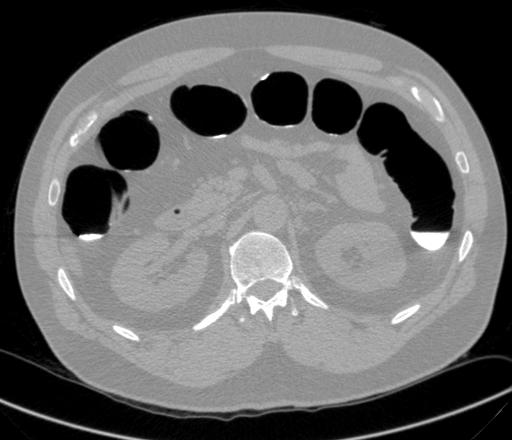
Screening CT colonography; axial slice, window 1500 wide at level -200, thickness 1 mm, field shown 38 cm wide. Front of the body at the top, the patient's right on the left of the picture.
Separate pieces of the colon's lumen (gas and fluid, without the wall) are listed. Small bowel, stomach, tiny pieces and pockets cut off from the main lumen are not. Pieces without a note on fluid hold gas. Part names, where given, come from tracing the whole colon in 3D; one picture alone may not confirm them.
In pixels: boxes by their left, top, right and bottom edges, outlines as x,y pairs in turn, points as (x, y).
Patient supine (face up): fluid settles along the posterior wall.
The slice lies about 12 cm above the top of the iliac crests. The open lumen of the colon shows in 6 places.
| Part | Side | Place | Width | Content |
| --- | --- | --- | --- | --- |
| ascending colon near the hepatic flexure | on the patient's right | (l=63, t=166, r=125, b=240) | 3.5 cm | 5% of it is fluid, tagged bright, near 850 HU, up to 8 mm deep, fluid at (l=79, t=230, r=103, b=240) |
| transverse colon | on the patient's right | (l=99, t=111, r=158, b=169) | 4.0 cm | gas |
| transverse colon | on the patient's right | (l=171, t=85, r=245, b=139) | 3.7 cm | a little fluid, tagged bright, near 310 HU, up to 5 mm deep, fluid at (l=210, t=133, r=227, b=139) |
| transverse colon | near the midline | (l=252, t=72, r=307, b=124) | 3.8 cm | gas, with bright residue at its wall |
| transverse colon | on the patient's left | (l=312, t=79, r=361, b=133) | 3.5 cm | gas |
| descending colon | on the patient's left | outline (377,103,400,111,409,127,447,169,453,191,452,213,447,236,437,249,422,246,411,233,419,217,413,214,411,202,386,168,387,156,383,155,388,149,372,153,360,141,357,132,364,114) | 3.8 cm | about 10% fluid, tagged (1040 HU), up to 18 mm deep, fluid at (l=411, t=226, r=448, b=249) |